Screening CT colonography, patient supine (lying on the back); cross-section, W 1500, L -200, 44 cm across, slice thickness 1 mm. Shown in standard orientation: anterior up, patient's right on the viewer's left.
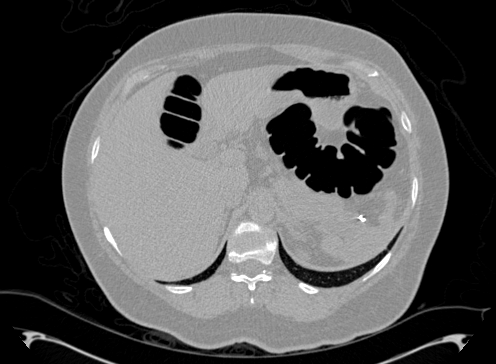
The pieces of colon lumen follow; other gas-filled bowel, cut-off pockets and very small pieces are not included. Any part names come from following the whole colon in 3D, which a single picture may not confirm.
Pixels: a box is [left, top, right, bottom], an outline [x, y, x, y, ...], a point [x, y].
Level: about 15 cm above the iliac crests. Colon lumen: 4 pieces.
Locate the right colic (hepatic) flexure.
On the patient's right, [161, 113, 198, 142], 1.9 cm wide, gas only; on the patient's right, outline [169, 96, 196, 104, 200, 109, 200, 118, 197, 120, 192, 117, 188, 117, 166, 109, 164, 107, 164, 104, 166, 98], 1.3 cm wide, filled with gas; on the patient's right, [172, 75, 200, 99], 1.9 cm wide, gas-filled, no fluid.
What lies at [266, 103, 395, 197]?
Left colic (splenic) flexure running into the transverse colon, 3.6 cm wide, filled with gas.